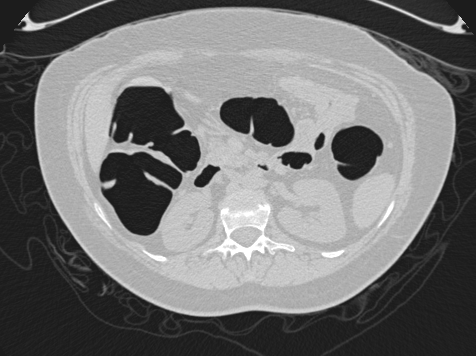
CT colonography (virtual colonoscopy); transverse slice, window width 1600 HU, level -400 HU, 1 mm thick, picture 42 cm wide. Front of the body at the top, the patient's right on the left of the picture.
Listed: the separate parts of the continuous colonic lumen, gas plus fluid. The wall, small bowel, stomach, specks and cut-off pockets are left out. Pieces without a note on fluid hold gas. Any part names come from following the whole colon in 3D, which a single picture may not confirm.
Boxes give (left top right bottom), outlines (x y x y ...) and points (x y), in pixels.
Position: prone (face down), as the fluid layers on the anterior side.
The slice lies about 10 cm above the top of the iliac crests. The open lumen of the colon shows in 4 places.
Hepatic flexure, on the patient's right, at outline (140 152 181 175 178 185 173 188 142 171 147 180 171 193 156 228 148 234 132 232 124 225 102 191 110 189 117 180 102 181 100 178 102 164 109 154 130 156): 4.3 cm wide. Transverse colon running into the hepatic flexure, on the patient's right, at outline (145 76 167 84 169 88 164 91 183 121 182 126 170 134 188 131 196 139 199 157 194 168 183 171 161 150 149 147 154 145 151 140 144 144 133 142 132 131 125 140 114 139 117 123 112 119 120 90 124 84): 4.7 cm wide, 10% of it is fluid, untagged (80 HU), fluid at (120 76 169 92). Transverse colon, near the midline, at (220 97 293 146): 3.1 cm wide. Descending colon, on the patient's left, at (332 126 382 179): 3.5 cm wide.